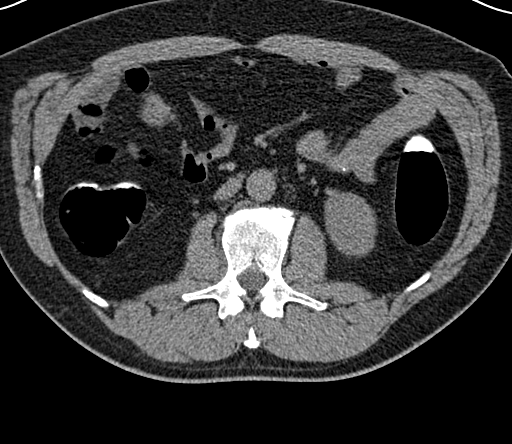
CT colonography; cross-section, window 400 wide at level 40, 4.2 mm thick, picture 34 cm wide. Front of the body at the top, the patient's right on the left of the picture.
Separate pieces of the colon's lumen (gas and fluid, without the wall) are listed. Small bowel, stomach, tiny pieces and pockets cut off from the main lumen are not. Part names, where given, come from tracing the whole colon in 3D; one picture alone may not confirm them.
Boxes give (left top right bottom), outlines (x y x y ...) and points (x y), in pixels.
The fluid lies against the anterior wall of the bowel, so the patient is prone.
Level: about 7 cm above the top of the iliac crests. 2 separate pieces of colon lumen.
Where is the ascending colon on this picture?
On the patient's right, (66 184 143 254), 3.0 cm wide, 10% of it is fluid, about 200 HU, up to 5 mm deep, fluid at (78 184 136 191).
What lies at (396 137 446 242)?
Descending colon, 3.3 cm wide, 10% of it is fluid, tagged (920 HU), up to 13 mm deep, fluid at (404 137 434 155).
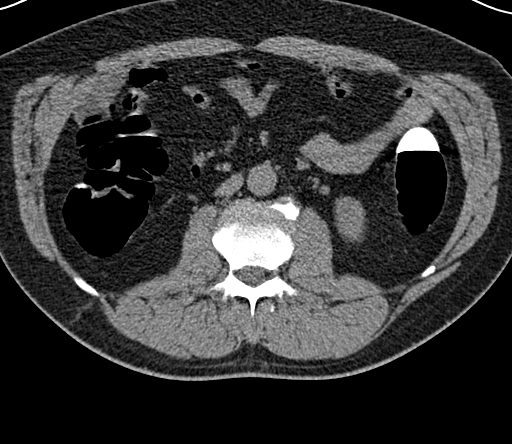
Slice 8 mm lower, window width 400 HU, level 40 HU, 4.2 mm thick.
The open lumen of the colon shows in 5 places.
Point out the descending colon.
On the patient's left, (397 128 445 228), 3.2 cm wide, fluid fills about 20%, contrast-tagged, about 990 HU, up to 18 mm deep, fluid at (398 128 438 154).
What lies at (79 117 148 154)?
Cecum, 1.0 cm wide, gas only.
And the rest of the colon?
Ascending colon, on the patient's right, outline (80 185 83 186 82 191 89 193 90 203 117 194 127 201 146 204 145 214 139 223 115 250 102 253 103 248 96 242 86 239 80 241 74 233 75 226 67 223 65 207 69 195 79 191), 3.1 cm wide, gas-filled, no fluid.
Upper cecum or lowest ascending colon, on the patient's right, outline (94 171 119 175 127 180 146 183 151 186 151 192 147 196 129 190 121 185 118 181 108 183 101 187 95 186 91 182 87 181 88 174), 1.1 cm wide, gas only.
Cecum near the ascending colon, on the patient's right, outline (140 137 157 140 157 143 151 147 161 151 165 159 165 166 160 172 154 173 142 164 138 164 137 168 148 178 127 171 122 172 123 162 120 156 117 156 109 166 106 164 92 166 90 164 90 156 103 147 111 146 120 139), 1.9 cm wide, gas only.
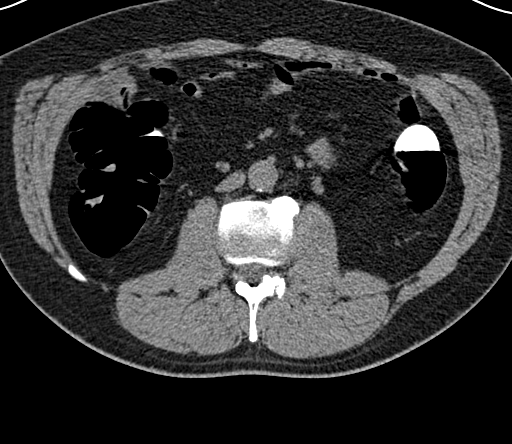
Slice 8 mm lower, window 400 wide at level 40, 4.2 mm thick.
3 separate pieces of colon lumen.
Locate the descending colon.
On the patient's left, (398 125 445 204), 2.3 cm wide, about 35% fluid, contrast-tagged, about 1020 HU, up to 19 mm deep, fluid at (398 125 438 153).
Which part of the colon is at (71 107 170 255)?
Stretch from the ascending colon to the cecum, 2.8 cm wide, gas, with bright residue at its wall.
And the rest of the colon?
Cecum, on the patient's right, outline (150 102 158 103 162 106 165 112 164 119 160 123 155 124 150 119 133 112 131 109 138 103), 1.2 cm wide, no fluid.